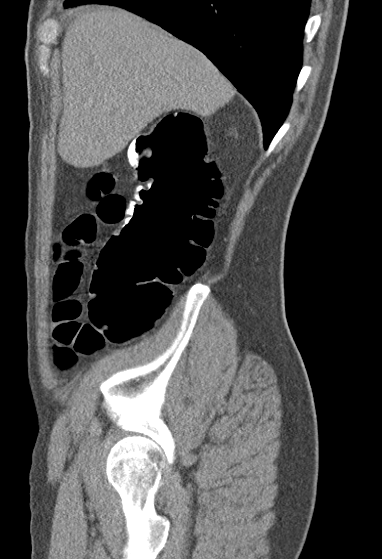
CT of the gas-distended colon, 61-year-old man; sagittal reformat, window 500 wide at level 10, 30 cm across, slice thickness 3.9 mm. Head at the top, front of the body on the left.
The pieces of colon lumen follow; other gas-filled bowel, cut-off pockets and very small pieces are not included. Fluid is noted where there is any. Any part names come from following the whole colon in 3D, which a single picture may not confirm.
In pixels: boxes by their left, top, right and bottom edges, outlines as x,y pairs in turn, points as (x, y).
The fluid lies against the anterior wall of the bowel, so the patient is prone (lying on the front).
The plane lies 10 cm right of the midline. The open lumen of the colon shows in 2 places.
Stretch from the hepatic flexure to the cecum at outline (182,114,200,121,201,160,219,175,209,177,221,186,220,196,210,196,213,204,205,205,213,215,189,216,193,222,210,221,212,235,206,246,186,240,204,256,188,274,177,265,179,281,155,274,134,283,157,284,170,297,149,327,113,340,106,334,112,327,96,325,89,313,89,303,99,296,91,291,94,273,104,248,133,217,127,213,130,203,155,181,141,179,130,163,130,156,149,161,153,145,128,149,167,117): 5.1 cm wide, under 5% fluid, contrast-tagged, about 540 HU, fluid at (l=128, t=140, r=137, b=152), (l=130, t=156, r=141, b=170) and (l=127, t=195, r=143, b=214). Transverse colon at outline (103,174,110,177,112,181,111,185,107,190,103,190,96,182,95,184,97,190,94,191,94,194,96,195,94,196,91,194,90,186,97,177): 1.1 cm wide.